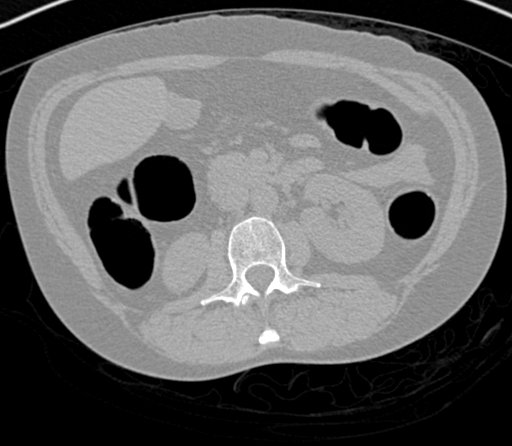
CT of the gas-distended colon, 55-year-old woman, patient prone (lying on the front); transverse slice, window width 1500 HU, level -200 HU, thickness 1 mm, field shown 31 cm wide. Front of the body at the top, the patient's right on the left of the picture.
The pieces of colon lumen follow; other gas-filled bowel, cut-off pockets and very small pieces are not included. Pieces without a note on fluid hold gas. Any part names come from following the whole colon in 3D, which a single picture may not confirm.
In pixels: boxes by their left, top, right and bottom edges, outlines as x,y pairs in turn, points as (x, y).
The slice lies about 7 cm above the top of the iliac crests. Colon lumen: 5 pieces.
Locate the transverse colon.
On the patient's right, (l=134, t=156, r=194, b=220), 3.4 cm wide; on the patient's left, (l=322, t=101, r=401, b=153), 2.4 cm wide.
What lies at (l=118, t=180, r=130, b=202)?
Right colic (hepatic) flexure, 0.6 cm wide.
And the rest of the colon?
Right colic (hepatic) flexure running into the ascending colon, on the patient's right, outline (100,198,107,198,119,207,121,213,117,218,133,219,149,234,153,251,152,268,149,277,137,287,120,283,108,272,93,242,88,220,93,203), 3.2 cm wide.
Descending colon, on the patient's left, (l=389, t=192, r=434, b=238), 2.6 cm wide.